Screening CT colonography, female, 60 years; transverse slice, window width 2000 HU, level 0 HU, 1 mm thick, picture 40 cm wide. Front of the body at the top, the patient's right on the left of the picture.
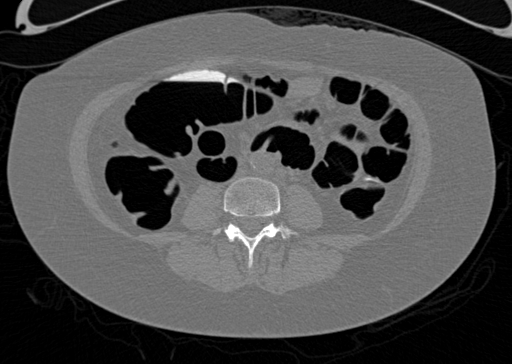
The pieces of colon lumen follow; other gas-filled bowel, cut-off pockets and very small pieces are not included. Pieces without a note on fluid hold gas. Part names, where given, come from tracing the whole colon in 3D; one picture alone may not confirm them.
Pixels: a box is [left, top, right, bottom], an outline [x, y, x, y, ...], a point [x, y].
Patient prone: fluid settles along the anterior wall.
The slice lies about 2 cm above the iliac crests. Colon lumen: 5 pieces.
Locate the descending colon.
On the patient's left, outline [356, 188, 363, 190, 383, 189, 382, 196, 372, 205, 372, 213, 362, 218, 351, 209, 345, 208, 341, 203, 341, 196, 346, 192], 1.9 cm wide.
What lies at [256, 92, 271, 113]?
Transverse colon, 1.1 cm wide.
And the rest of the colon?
Ascending colon near the cecum, on the patient's right, outline [127, 156, 155, 158, 161, 163, 149, 164, 149, 170, 167, 169, 172, 174, 162, 191, 170, 196, 175, 187, 178, 189, 169, 209, 170, 217, 161, 227, 152, 229, 138, 224, 138, 219, 147, 213, 144, 210, 129, 211, 122, 200, 123, 192, 119, 189, 114, 194, 107, 183, 106, 167, 109, 160], 3.1 cm wide.
Transverse colon, on the patient's right, outline [196, 70, 220, 72, 242, 86, 241, 118, 209, 125, 195, 118, 196, 133, 190, 124, 184, 127, 191, 148, 183, 155, 177, 150, 169, 156, 137, 140, 125, 117, 136, 99, 167, 78], 4.3 cm wide, fluid fills about 10%, tagged bright, near 770 HU, up to 12 mm deep, fluid at [165, 70, 237, 84].
Transverse colon, near the midline, [247, 90, 253, 117], 0.5 cm wide.